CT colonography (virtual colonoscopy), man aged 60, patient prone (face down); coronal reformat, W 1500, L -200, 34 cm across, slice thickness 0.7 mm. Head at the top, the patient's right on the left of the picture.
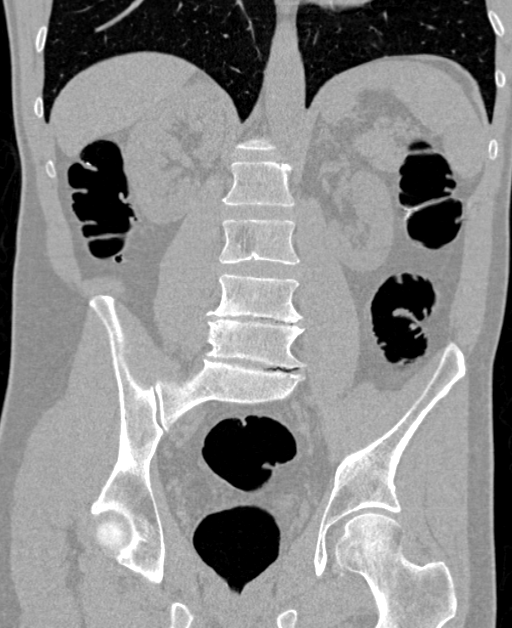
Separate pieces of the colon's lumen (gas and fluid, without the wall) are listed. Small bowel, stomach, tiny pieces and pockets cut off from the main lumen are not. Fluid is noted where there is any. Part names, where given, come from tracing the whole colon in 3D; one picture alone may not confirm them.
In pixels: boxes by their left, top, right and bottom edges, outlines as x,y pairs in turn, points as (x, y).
Colon lumen: 7 pieces.
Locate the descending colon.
On the patient's left, (l=400, t=154, r=455, b=204), 2.7 cm wide; on the patient's left, (l=408, t=199, r=460, b=248), 2.6 cm wide.
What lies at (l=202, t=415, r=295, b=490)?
Rectosigmoid region, 3.5 cm wide.
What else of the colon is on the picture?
Right colic (hepatic) flexure running into the ascending colon, on the patient's right, (l=68, t=141, r=133, b=236), 2.3 cm wide.
Ascending colon near the cecum, on the patient's right, (l=89, t=238, r=122, b=257), 1.1 cm wide.
Rectum, near the midline, (l=193, t=507, r=279, b=592), 4.6 cm wide.
Sigmoid-descending junction, on the patient's left, outline (405,273,414,281,420,277,431,285,433,301,430,311,428,314,424,306,421,310,423,317,419,320,409,309,397,306,391,315,410,319,407,326,410,330,420,328,413,338,422,334,425,348,422,354,414,357,401,356,396,361,390,361,382,348,387,343,384,340,378,343,371,307,382,285,390,277,402,284), 1.9 cm wide.